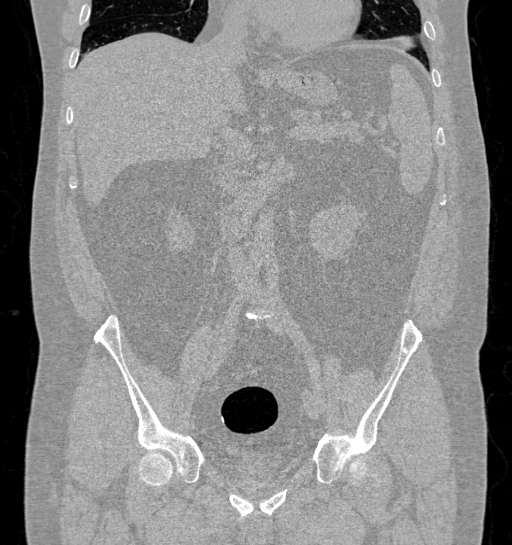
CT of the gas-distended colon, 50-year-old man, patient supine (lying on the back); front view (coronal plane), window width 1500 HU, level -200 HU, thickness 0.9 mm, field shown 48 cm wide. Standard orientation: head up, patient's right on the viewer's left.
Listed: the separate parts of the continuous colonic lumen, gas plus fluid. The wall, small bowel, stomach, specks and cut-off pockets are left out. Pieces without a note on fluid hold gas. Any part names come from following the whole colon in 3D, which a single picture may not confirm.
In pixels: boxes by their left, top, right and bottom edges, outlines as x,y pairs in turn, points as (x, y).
The open lumen of the colon shows in one place.
1. Sigmoid colon near the rectum, near the midline: (l=222, t=387, r=277, b=433); 4.3 cm wide.